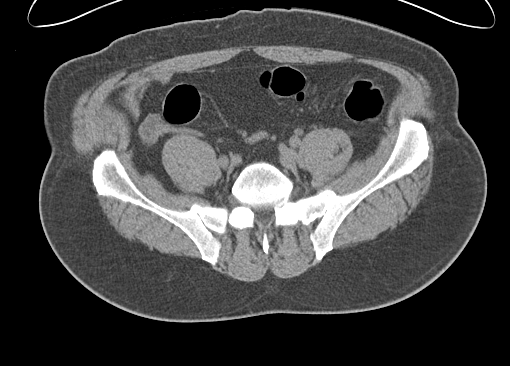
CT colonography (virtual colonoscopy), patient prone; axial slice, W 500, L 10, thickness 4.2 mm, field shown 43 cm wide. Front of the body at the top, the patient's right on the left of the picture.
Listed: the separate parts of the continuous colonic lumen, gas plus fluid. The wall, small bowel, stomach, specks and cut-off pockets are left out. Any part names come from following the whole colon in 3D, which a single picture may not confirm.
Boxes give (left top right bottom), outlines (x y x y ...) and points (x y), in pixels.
Level: about 4 cm below the iliac crests. Colon lumen: 3 pieces.
1. Sigmoid colon, on the patient's right: (166 86 199 122); 2.8 cm wide; gas-filled, no fluid.
2. Sigmoid colon, on the patient's left: (273 68 303 94); 2.0 cm wide; gas-filled, no fluid.
3. Junction of the sigmoid and descending colon, on the patient's left: (346 82 380 119); 2.3 cm wide; gas-filled, no fluid.